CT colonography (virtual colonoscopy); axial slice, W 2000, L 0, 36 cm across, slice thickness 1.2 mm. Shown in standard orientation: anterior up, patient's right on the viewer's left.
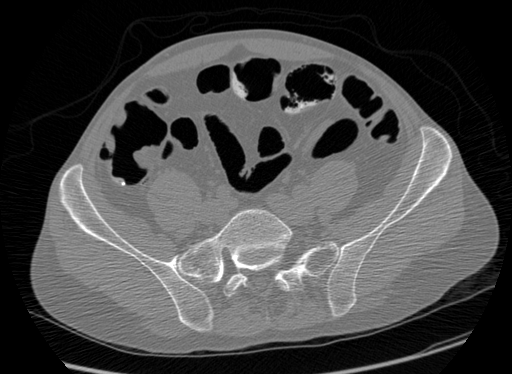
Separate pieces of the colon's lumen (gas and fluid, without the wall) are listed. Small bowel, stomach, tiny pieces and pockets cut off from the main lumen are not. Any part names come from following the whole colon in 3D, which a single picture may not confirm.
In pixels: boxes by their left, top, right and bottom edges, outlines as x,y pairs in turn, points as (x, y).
The fluid lies against the back wall of the bowel, so the patient is supine (lying on the back).
The slice lies about 4 cm below the top of the iliac crests. 5 separate pieces of colon lumen.
Cecum, on the patient's right, at outline (131,102,146,107,155,114,165,123,166,131,158,144,144,144,131,153,137,167,144,170,145,174,136,182,127,183,122,176,113,174,116,140,112,128,114,126,120,129,125,123,128,115,125,106): 2.5 cm wide, gas, with bright residue at its wall. Sigmoid colon, near the midline, at (l=234, t=59, r=279, b=100): 2.2 cm wide, gas-filled; some tagged residue lies along the wall. Sigmoid colon, on the patient's left, at outline (310,65,322,66,322,73,316,73,325,83,334,88,329,98,323,98,320,103,298,112,287,112,282,107,281,98,288,99,293,107,294,104,298,105,300,96,296,91,291,95,286,87,287,77,290,77,295,70,302,70): 2.0 cm wide, about 20% fluid, tagged bright, near 350 HU, fluid at (l=285, t=99, r=322, b=113). Sigmoid colon, on the patient's left, at outline (351,76,364,82,372,91,368,99,370,101,377,97,381,100,381,105,366,117,362,116,360,113,361,109,359,107,354,107,343,94,344,82): 1.7 cm wide, gas only. Junction of the sigmoid and descending colon, on the patient's left, at outline (389,111,393,112,397,120,397,132,394,138,395,139,393,141,389,141,391,137,389,133,380,134,377,137,374,137,372,135,373,129,384,119,386,113): 1.1 cm wide, gas only.